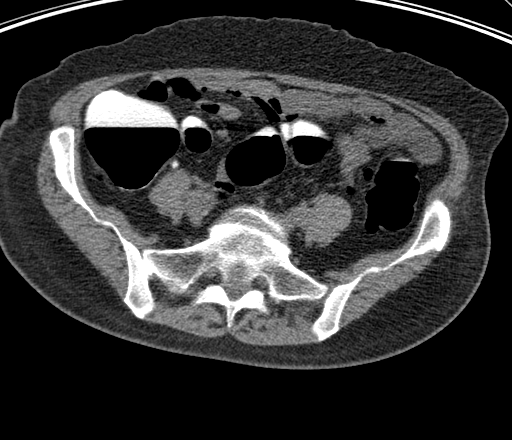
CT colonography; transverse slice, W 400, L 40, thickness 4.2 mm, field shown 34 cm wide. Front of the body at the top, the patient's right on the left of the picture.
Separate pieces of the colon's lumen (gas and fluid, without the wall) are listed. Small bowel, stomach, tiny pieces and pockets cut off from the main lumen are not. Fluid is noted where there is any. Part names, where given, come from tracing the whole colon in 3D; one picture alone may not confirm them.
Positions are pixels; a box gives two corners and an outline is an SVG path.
Position: prone, as the fluid layers on the anterior side.
Level: about 4 cm below the iliac crests. Colon lumen: 4 pieces.
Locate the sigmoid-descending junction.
On the patient's left, x1=367 y1=163 x2=417 y2=231, 2.7 cm wide.
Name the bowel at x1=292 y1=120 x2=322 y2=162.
Sigmoid colon, 1.8 cm wide, fluid fills about 50%, tagged bright, near 280 HU, up to 13 mm deep, fluid at x1=292 y1=120 x2=322 y2=139.
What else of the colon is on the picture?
Cecum, on the patient's right, x1=86 y1=90 x2=178 y2=187, 5.3 cm wide, 45% of it is fluid, tagged bright, near 270 HU, up to 28 mm deep, fluid at x1=86 y1=90 x2=178 y2=131.
Sigmoid colon, near the midline, x1=228 y1=129 x2=283 y2=183, 2.7 cm wide, 10% of it is fluid, contrast-tagged, about 210 HU, up to 7 mm deep, fluid at x1=255 y1=129 x2=280 y2=138.